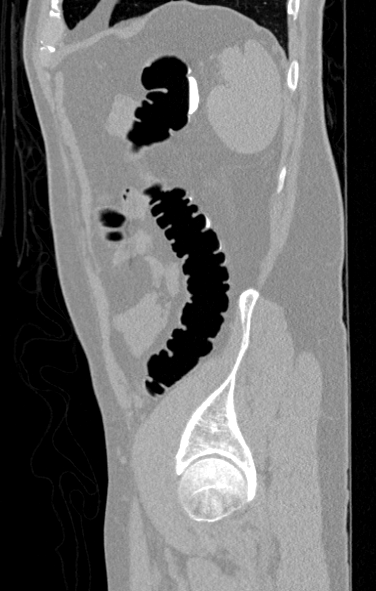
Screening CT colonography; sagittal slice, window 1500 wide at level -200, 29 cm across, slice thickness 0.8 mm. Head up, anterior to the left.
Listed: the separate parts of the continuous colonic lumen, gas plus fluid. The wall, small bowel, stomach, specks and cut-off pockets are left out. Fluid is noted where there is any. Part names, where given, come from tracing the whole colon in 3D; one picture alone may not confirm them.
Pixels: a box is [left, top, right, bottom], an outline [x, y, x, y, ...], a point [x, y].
The fluid lies against the posterior wall of the bowel, so the patient is supine.
The plane lies 10 cm left of the midline. 3 separate pieces of colon lumen.
Transverse colon at [102, 212, 124, 226]: 1.1 cm wide. Descending colon running into the splenic flexure at outline [163, 57, 180, 60, 190, 71, 184, 75, 196, 82, 197, 108, 183, 126, 178, 129, 169, 127, 167, 137, 136, 148, 128, 136, 135, 122, 142, 121, 136, 117, 136, 110, 143, 106, 144, 100, 149, 104, 154, 102, 147, 97, 148, 93, 167, 93, 169, 90, 166, 87, 146, 88, 142, 74, 145, 68]: 2.8 cm wide, 10% of it is fluid, tagged (1150 HU), up to 10 mm deep, fluid at [186, 77, 198, 117]. Descending colon near the sigmoid colon at outline [155, 186, 164, 193, 182, 189, 181, 199, 196, 206, 191, 217, 203, 215, 200, 232, 215, 234, 218, 247, 212, 253, 223, 254, 218, 264, 226, 269, 221, 282, 228, 285, 222, 322, 206, 338, 211, 348, 169, 386, 159, 381, 160, 393, 146, 385, 154, 380, 148, 363, 161, 350, 174, 354, 167, 342, 175, 329, 187, 329, 181, 318, 193, 294, 183, 270, 189, 254, 177, 255, 175, 239, 165, 234, 172, 224, 161, 227, 157, 219, 164, 212, 151, 211, 161, 202, 150, 204, 146, 191]: 2.8 cm wide, gas, with bright residue at its wall.